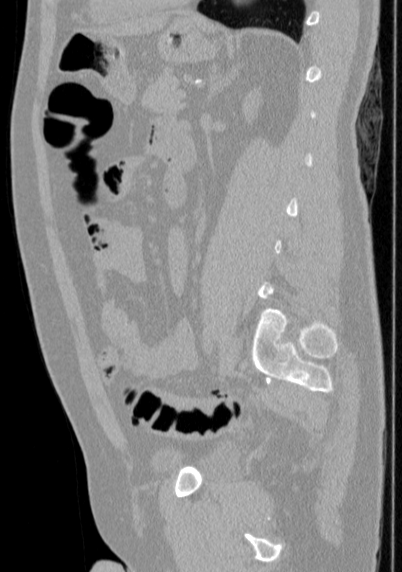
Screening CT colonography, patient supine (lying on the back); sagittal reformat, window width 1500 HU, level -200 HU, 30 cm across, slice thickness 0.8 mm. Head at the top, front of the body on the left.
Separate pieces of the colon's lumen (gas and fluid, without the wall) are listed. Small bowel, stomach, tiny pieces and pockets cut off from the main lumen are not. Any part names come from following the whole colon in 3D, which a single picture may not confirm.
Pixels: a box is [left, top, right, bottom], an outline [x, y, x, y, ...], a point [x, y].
The plane lies 4 cm left of the midline. 4 separate pieces of colon lumen.
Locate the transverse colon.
[44, 118, 73, 146], 1.9 cm wide, gas only; outline [63, 84, 82, 86, 95, 99, 107, 101, 111, 107, 110, 126, 102, 135, 88, 141, 89, 147, 85, 154, 93, 162, 96, 179, 93, 194, 88, 200, 80, 197, 75, 185, 78, 173, 73, 170, 72, 160, 67, 154, 87, 140, 88, 136, 83, 129, 90, 121, 86, 117, 49, 109, 51, 93], 2.3 cm wide, filled with gas.
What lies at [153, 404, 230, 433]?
Sigmoid colon, 1.5 cm wide, gas-filled, no fluid.
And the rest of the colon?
Sigmoid colon, outline [145, 392, 148, 392, 159, 399, 159, 406, 154, 410, 147, 420, 143, 416, 134, 415, 134, 409, 138, 404, 141, 396], 1.4 cm wide, gas-filled, no fluid.